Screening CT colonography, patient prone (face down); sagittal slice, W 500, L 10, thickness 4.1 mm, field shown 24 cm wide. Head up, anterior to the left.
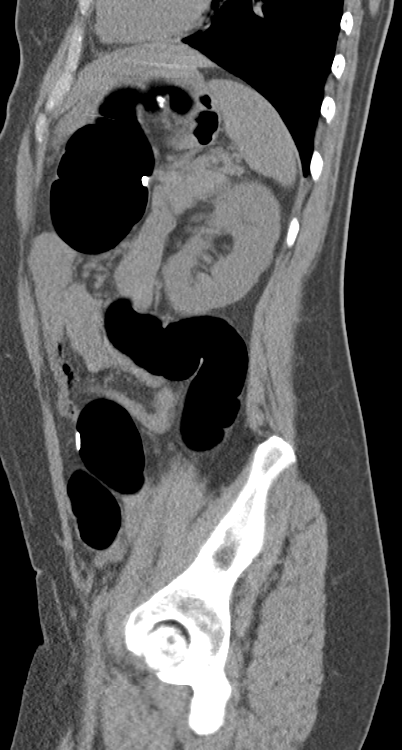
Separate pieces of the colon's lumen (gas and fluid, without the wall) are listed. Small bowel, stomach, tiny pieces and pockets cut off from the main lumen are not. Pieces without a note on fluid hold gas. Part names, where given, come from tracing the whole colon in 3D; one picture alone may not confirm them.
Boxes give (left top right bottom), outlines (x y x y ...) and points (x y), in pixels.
The plane lies 5 cm left of the midline. The open lumen of the colon shows in 4 places.
Transverse colon near the left colic (splenic) flexure at (52 98 152 252): 5.0 cm wide. Sigmoid colon at (68 474 118 547): 2.2 cm wide. Sigmoid colon at (76 402 142 489): 3.5 cm wide, under 5% fluid, tagged (870 HU), up to 4 mm deep, fluid at (76 433 81 447). Descending colon at outline (118 303 124 303 138 316 151 318 163 331 172 325 206 318 222 321 239 337 246 362 239 391 232 396 237 406 231 420 217 426 220 435 214 442 194 446 184 429 192 384 205 358 200 356 193 371 181 379 151 371 110 335 108 317): 2.8 cm wide.